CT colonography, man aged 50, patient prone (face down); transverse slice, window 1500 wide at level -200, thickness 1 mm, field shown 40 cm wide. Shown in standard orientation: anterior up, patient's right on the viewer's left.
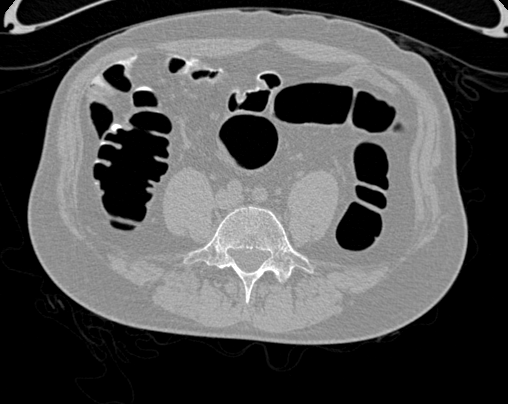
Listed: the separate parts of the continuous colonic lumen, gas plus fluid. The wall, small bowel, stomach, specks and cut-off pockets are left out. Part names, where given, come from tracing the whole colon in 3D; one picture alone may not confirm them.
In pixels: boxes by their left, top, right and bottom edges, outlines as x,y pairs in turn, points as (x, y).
Height: at the top of the iliac crests. The open lumen of the colon shows in 9 places.
1. Cecum near the ascending colon, on the patient's right: outline (140,112,163,115,170,123,170,130,147,130,167,140,167,156,152,156,167,167,159,180,146,180,151,186,144,189,151,195,144,203,144,216,136,220,111,214,105,208,102,199,105,191,94,176,94,167,112,164,98,156,101,146,110,145,117,150,123,146,105,139,107,134,116,135,119,129,127,132,136,129,130,119); 3.4 cm wide; gas-filled; some tagged residue lies along the wall.
2. Cecum-ascending junction, on the patient's right: (l=111, t=222, r=132, b=229); 0.4 cm wide; gas-filled, no fluid.
3. Cecum, on the patient's right: (l=133, t=87, r=156, b=105); 1.4 cm wide; about 10% fluid, tagged (660 HU), up to 5 mm deep, fluid at (l=141, t=87, r=150, b=92).
4. Sigmoid colon, near the midline: (l=220, t=115, r=277, b=168); 3.8 cm wide; gas only.
5. Sigmoid colon, on the patient's left: (l=275, t=83, r=351, b=123); 3.1 cm wide; no fluid.
6. Descending colon near the sigmoid colon, on the patient's left: (l=336, t=202, r=381, b=249); 2.9 cm wide; gas-filled, no fluid.
7. Sigmoid colon, on the patient's left: (l=353, t=92, r=394, b=131); 2.5 cm wide; gas only.
8. Junction of the sigmoid and descending colon, on the patient's left: (l=354, t=143, r=387, b=189); 2.5 cm wide; no fluid.
9. Junction of the sigmoid and descending colon, on the patient's left: outline (356,186,365,187,370,190,381,193,385,198,385,205,383,207,379,207,360,198,357,194); 1.1 cm wide; gas-filled, no fluid.
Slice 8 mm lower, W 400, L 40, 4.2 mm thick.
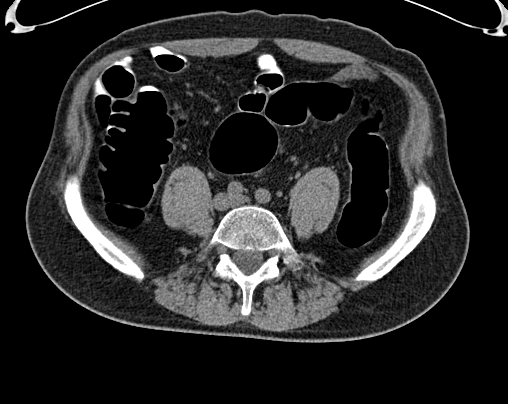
The open lumen of the colon shows in 5 places.
1. Cecum, on the patient's right: (l=101, t=87, r=172, b=204); 3.7 cm wide; a little fluid, tagged bright, near 660 HU, up to 5 mm deep, fluid at (l=141, t=87, r=157, b=92).
2. Cecum near the ascending colon, on the patient's right: (l=107, t=206, r=142, b=224); 1.1 cm wide; filled with gas.
3. Sigmoid colon, near the midline: (l=212, t=114, r=276, b=172); 4.5 cm wide; filled with gas.
4. Sigmoid colon, on the patient's left: (l=266, t=84, r=350, b=123); 2.6 cm wide; gas only.
5. Junction of the sigmoid and descending colon, on the patient's left: outline (367,124,372,124,375,129,361,133,377,137,386,152,387,184,382,190,386,201,376,231,362,242,351,245,343,242,338,234,345,208,354,201,354,167,349,145,352,135); 2.9 cm wide; no fluid.
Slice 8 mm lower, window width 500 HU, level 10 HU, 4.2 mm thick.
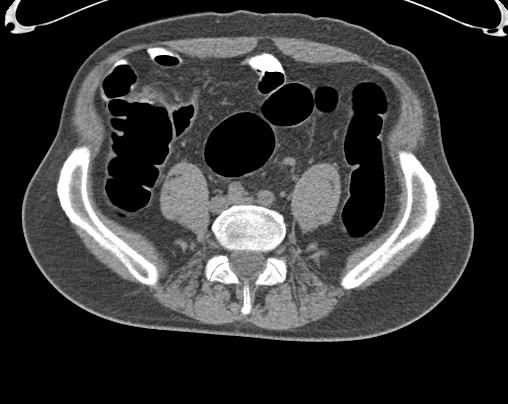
Colon lumen: 5 pieces.
1. Cecum, on the patient's right: (l=107, t=101, r=170, b=209); 3.5 cm wide; filled with gas.
2. Sigmoid colon, near the midline: (l=205, t=114, r=273, b=175); 4.4 cm wide; filled with gas.
3. Sigmoid colon, on the patient's left: (l=263, t=84, r=312, b=124); 2.9 cm wide; filled with gas.
4. Sigmoid colon, on the patient's left: (l=317, t=89, r=335, b=108); 1.4 cm wide; gas only.
5. Sigmoid colon near the descending colon, on the patient's left: (l=343, t=84, r=385, b=233); 2.7 cm wide; gas only.